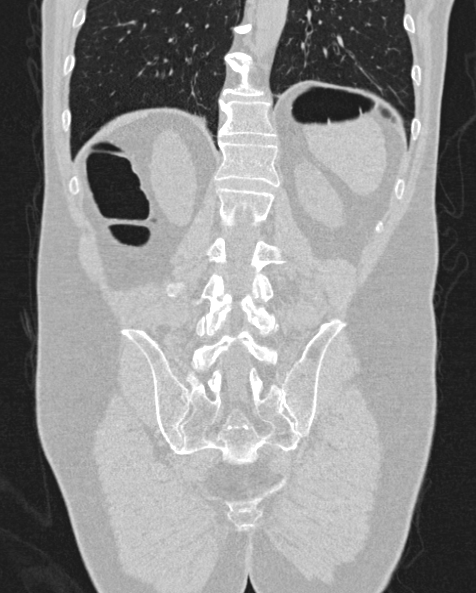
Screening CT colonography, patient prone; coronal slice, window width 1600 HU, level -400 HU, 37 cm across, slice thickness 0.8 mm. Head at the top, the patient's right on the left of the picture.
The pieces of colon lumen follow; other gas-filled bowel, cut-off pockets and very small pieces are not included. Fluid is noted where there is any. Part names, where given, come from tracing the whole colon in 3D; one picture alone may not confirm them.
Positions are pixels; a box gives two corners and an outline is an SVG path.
The open lumen of the colon shows in 4 places.
1. Colon, on the patient's right: x1=87 y1=153 x2=148 y2=218; 3.6 cm wide.
2. Colon, on the patient's right: x1=94 y1=143 x2=119 y2=151; 0.6 cm wide.
3. Colon, on the patient's right: x1=110 y1=224 x2=148 y2=245; 1.5 cm wide.
4. Colon, on the patient's left: x1=292 y1=87 x2=372 y2=122; 2.6 cm wide.